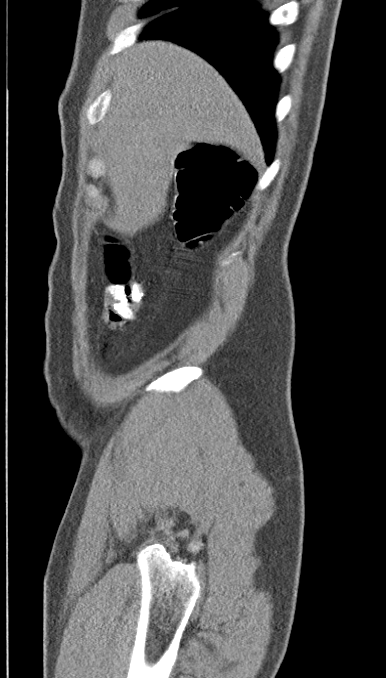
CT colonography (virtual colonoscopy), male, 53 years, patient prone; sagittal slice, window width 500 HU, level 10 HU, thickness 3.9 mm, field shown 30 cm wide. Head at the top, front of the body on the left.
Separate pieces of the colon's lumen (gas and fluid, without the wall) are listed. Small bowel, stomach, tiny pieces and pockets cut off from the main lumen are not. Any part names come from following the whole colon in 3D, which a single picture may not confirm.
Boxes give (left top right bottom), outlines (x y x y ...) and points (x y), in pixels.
The plane lies 13 cm right of the midline. Colon lumen: 2 pieces.
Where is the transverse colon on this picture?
(108 245 127 280), 1.4 cm wide, gas only.
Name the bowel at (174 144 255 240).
Hepatic flexure running into the ascending colon, 4.4 cm wide, gas only.